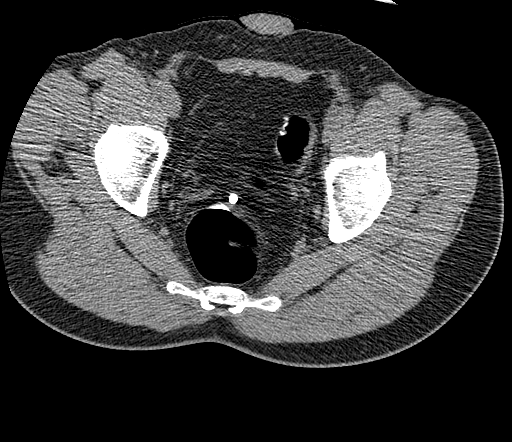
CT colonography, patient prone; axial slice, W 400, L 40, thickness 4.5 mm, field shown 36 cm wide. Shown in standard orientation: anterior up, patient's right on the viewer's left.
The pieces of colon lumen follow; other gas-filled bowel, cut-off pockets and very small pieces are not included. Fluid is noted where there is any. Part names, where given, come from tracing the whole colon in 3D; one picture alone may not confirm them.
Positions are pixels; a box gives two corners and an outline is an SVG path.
Level: about 12 cm below the top of the iliac crests. Colon lumen: 2 pieces.
| Part | Side | Place | Width | Content |
| --- | --- | --- | --- | --- |
| rectum near the sigmoid colon | - | x1=187 y1=210 x2=255 y2=282 | 2.5 cm | gas-filled; some tagged residue lies along the wall |
| sigmoid colon | on the patient's left | outline M297 121H303L305 123L304 126L306 128L304 132L306 137L305 141L301 146L299 154L293 157H289L279 149L278 143L280 139L289 134L290 131L287 129L289 128V126Z | 1.5 cm | gas, with bright residue at its wall |